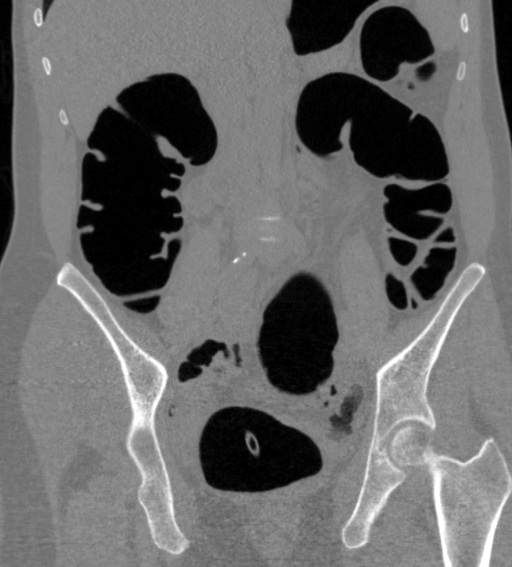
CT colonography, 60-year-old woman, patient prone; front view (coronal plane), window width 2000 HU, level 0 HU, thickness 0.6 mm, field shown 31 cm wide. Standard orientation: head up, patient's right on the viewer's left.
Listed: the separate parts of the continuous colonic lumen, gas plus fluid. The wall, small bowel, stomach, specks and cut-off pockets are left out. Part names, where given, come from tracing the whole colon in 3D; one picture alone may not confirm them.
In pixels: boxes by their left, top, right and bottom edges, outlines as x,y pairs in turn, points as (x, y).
The open lumen of the colon shows in 10 places.
1. Right colic (hepatic) flexure running into the ascending colon, on the patient's right: outline (171,73,196,92,213,125,215,147,210,158,194,164,166,136,152,135,159,154,181,164,183,172,170,172,178,186,159,192,178,201,180,210,171,215,181,217,181,224,159,232,160,250,148,258,166,260,173,240,179,247,162,286,117,294,84,252,81,236,94,225,78,226,82,205,92,211,104,207,82,198,85,156,107,159,88,140,105,109,130,118,118,100,125,89); 3.9 cm wide; gas only.
2. Cecum-ascending junction, on the patient's right: (l=127, t=298, r=158, b=311); 0.8 cm wide; gas only.
3. Rectum, across the midline: (l=200, t=407, r=320, b=490); 4.9 cm wide; filled with gas.
4. Rectosigmoid region: (l=259, t=276, r=337, b=393); 4.4 cm wide; filled with gas.
5. Sigmoid colon, on the patient's left: outline (330,73,346,73,375,85,409,109,409,121,417,115,425,117,439,136,447,172,437,179,407,178,399,172,374,174,355,158,350,143,350,118,339,129,337,150,319,154,307,146,297,126,300,97,311,81); 3.8 cm wide; gas only.
6. Left colic (splenic) flexure, on the patient's left: (l=361, t=7, r=432, b=79); 3.3 cm wide; filled with gas.
7. Sigmoid colon, on the patient's left: (l=385, t=184, r=450, b=238); 1.8 cm wide; no fluid.
8. Sigmoid-descending junction, on the patient's left: (l=387, t=276, r=405, b=307); 1.0 cm wide; no fluid.
9. Sigmoid-descending junction, on the patient's left: (l=390, t=237, r=415, b=264); 1.2 cm wide; gas-filled, no fluid.
10. Sigmoid-descending junction, on the patient's left: outline (433,248,453,248,454,254,451,267,445,273,441,285,430,297,424,298,412,276,418,268,427,268,429,266,426,259); 1.5 cm wide; gas-filled, no fluid.